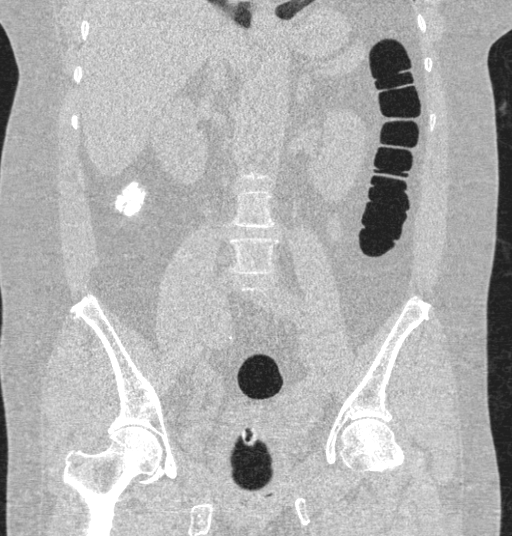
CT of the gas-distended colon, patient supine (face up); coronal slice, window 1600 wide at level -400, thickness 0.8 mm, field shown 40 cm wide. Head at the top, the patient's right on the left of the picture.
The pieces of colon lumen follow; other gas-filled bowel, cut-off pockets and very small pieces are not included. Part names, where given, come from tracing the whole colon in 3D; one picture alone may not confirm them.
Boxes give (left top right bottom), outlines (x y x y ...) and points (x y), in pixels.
8 separate pieces of colon lumen.
1. Colon, on the patient's right: (116 184 143 215); 1.6 cm wide; filled with fluid, contrast-tagged, about 1050 HU.
2. Rectum, near the midline: (232 441 270 488); 2.5 cm wide; no fluid.
3. Colon, near the midline: (238 356 281 398); 3.0 cm wide; filled with gas.
4. Colon, on the patient's left: (360 176 408 255); 3.0 cm wide; gas-filled, no fluid.
5. Colon, on the patient's left: (370 39 412 88); 2.6 cm wide; gas-filled, no fluid.
6. Colon, on the patient's left: (374 147 411 175); 1.9 cm wide; filled with gas.
7. Colon, on the patient's left: (379 86 419 116); 2.1 cm wide; filled with gas.
8. Colon, on the patient's left: (381 121 417 146); 1.8 cm wide; filled with gas.